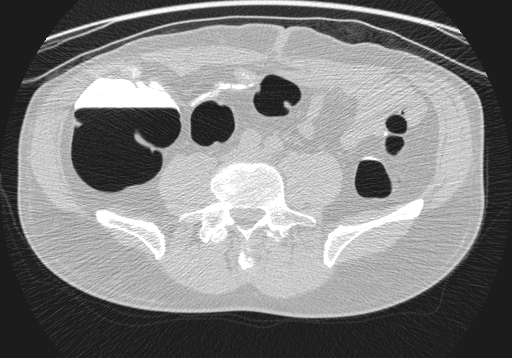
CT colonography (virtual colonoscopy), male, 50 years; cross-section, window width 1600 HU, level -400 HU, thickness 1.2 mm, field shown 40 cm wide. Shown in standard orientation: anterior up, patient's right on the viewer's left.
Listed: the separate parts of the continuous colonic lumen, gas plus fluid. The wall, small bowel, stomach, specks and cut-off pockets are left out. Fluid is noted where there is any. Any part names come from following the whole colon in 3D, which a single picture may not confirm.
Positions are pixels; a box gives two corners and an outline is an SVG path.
Patient prone: fluid settles along the anterior wall.
Height: about 2 cm below the top of the iliac crests. 6 separate pieces of colon lumen.
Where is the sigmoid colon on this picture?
On the patient's right, x1=191 y1=101 x2=233 y2=145, 2.9 cm wide, gas-filled; some tagged residue lies along the wall; near the midline, x1=254 y1=75 x2=300 y2=115, 2.1 cm wide; on the patient's left, x1=386 y1=115 x2=405 y2=132, 1.3 cm wide.
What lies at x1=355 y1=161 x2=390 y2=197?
Sigmoid-descending junction, 2.5 cm wide, gas-filled; some tagged residue lies along the wall.
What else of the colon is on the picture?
Ascending colon running into the cecum, on the patient's right, x1=72 y1=78 x2=180 y2=191, 5.1 cm wide, fluid fills about 25%, tagged bright, near 750 HU, up to 27 mm deep, fluid at x1=76 y1=78 x2=176 y2=111.
Sigmoid-descending junction, on the patient's left, x1=386 y1=136 x2=403 y2=154, 1.1 cm wide.